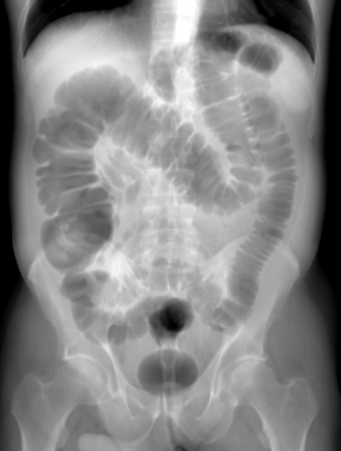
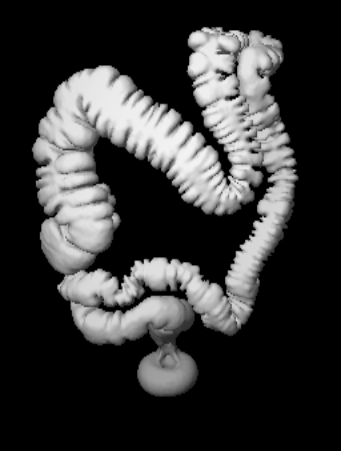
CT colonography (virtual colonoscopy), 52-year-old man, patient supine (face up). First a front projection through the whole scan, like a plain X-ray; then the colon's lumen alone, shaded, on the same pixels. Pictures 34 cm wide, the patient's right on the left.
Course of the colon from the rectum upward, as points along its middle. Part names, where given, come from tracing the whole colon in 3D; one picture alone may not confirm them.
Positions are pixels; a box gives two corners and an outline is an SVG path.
Rectum: (x=162, y=387), (x=158, y=364), (x=166, y=331), (x=166, y=324).
Upper rectum or lowest sigmoid colon: (x=166, y=324), (x=178, y=313), (x=165, y=311).
Sigmoid colon: (x=165, y=311), (x=131, y=324), (x=94, y=326), (x=82, y=302), (x=74, y=284), (x=94, y=285), (x=127, y=295), (x=153, y=272), (x=190, y=279), (x=215, y=308), (x=231, y=314).
Sigmoid-descending junction: (x=231, y=314), (x=243, y=284), (x=258, y=249), (x=269, y=233).
Descending colon: (x=269, y=233), (x=279, y=199), (x=281, y=162), (x=266, y=126), (x=256, y=100), (x=249, y=74).
Left colic (splenic) flexure: (x=249, y=74), (x=265, y=59), (x=258, y=57).
Transverse colon: (x=258, y=57), (x=230, y=42), (x=215, y=43), (x=208, y=71), (x=222, y=110), (x=239, y=145), (x=241, y=183), (x=209, y=190), (x=187, y=159), (x=157, y=134), (x=130, y=119).
Right colic (hepatic) flexure: (x=130, y=119), (x=103, y=94), (x=83, y=116).
Ascending colon: (x=83, y=116), (x=64, y=145), (x=64, y=183), (x=67, y=193).
Upper cecum or lowest ascending colon: (x=67, y=193), (x=91, y=221).
Cecum: (x=91, y=221), (x=75, y=241).
Length along the centre, lowest rectum to cecum: 160 cm. Lumen volume: 1,590 mL gas, 100 mL fluid. Most fluid lies in the ascending colon (30 mL). The lumen is widest in the cecum (4.3 cm). The splenic flexure is 18 cm and the hepatic flexure 14 cm above the iliac crests.